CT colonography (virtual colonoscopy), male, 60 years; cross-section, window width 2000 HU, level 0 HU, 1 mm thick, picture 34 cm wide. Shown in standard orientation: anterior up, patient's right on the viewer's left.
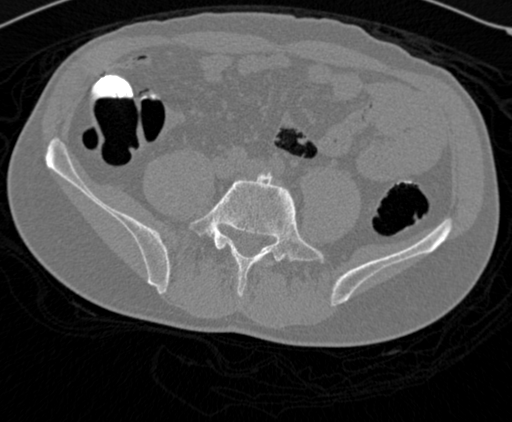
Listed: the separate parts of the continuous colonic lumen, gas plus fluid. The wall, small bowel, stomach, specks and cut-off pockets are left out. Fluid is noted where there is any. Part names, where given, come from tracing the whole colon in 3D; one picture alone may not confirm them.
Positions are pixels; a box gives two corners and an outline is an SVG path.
Patient prone: fluid settles along the anterior wall.
Level: about 3 cm below the iliac crests. The open lumen of the colon shows in 4 places.
| Part | Side | Place | Width | Content |
| --- | --- | --- | --- | --- |
| cecum | on the patient's right | x1=83 y1=129 x2=96 y2=148 | 0.9 cm | gas |
| cecum | on the patient's right | x1=93 y1=75 x2=137 y2=164 | 2.6 cm | about 30% fluid, contrast-tagged, about 1740 HU, up to 17 mm deep, fluid at x1=93 y1=75 x2=133 y2=100 |
| cecum | on the patient's right | x1=141 y1=94 x2=164 y2=140 | 1.5 cm | fluid fills about 10%, tagged bright, near 340 HU, up to 5 mm deep, fluid at x1=141 y1=94 x2=158 y2=100 |
| junction of the sigmoid and descending colon | on the patient's left | outline M402 183L406 188L408 185L415 186L425 198L427 209L420 217L415 211L411 217L412 223L393 233L383 234L375 229L373 219L380 217L378 209L390 190L397 188Z | 2.1 cm | gas |